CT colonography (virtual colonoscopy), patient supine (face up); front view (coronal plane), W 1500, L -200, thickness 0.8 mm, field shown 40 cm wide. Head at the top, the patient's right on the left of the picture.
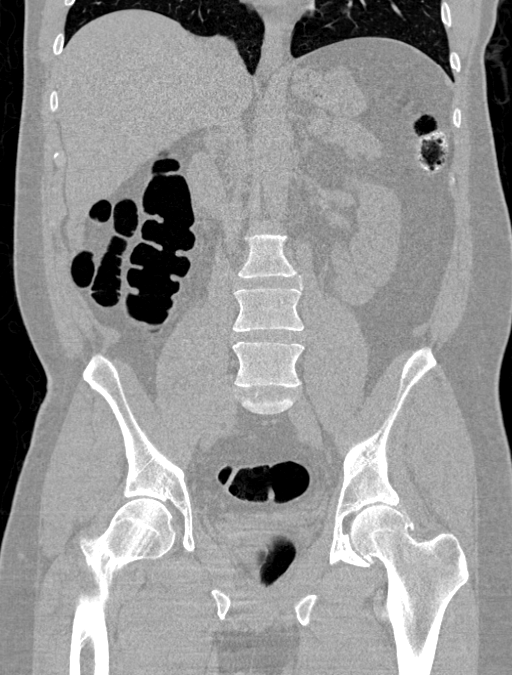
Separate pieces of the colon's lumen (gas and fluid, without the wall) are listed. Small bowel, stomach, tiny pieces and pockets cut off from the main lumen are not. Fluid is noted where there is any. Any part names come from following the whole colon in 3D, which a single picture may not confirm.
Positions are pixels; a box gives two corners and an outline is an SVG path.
Colon lumen: 5 pieces.
1. Colonic loop, on the patient's right: outline M166 159L176 161L177 169L158 173L184 179L193 217L188 229L194 240L190 248L174 251L175 256L187 259L188 268L183 276L170 273L169 279L177 282L178 288L169 297L171 304L165 310L166 317L160 323H149L129 312L128 296H138L140 291L130 285L127 276L131 268L144 267L132 263L130 258L139 244L163 250L161 244L142 237V227L147 220L164 222L158 213L145 211L143 199L149 183L158 175L153 171L155 162Z; 3.1 cm wide.
2. Colonic loop, near the midline: x1=219 y1=468 x2=230 y2=483; 0.7 cm wide.
3. Colonic loop, near the midline: x1=228 y1=462 x2=308 y2=501; 2.8 cm wide; a little fluid, fluid at x1=228 y1=472 x2=238 y2=483.
4. Colonic loop, near the midline: outline M282 545L283 547L288 545L293 547L294 555L285 570L269 583L264 578H262L264 576L263 573L266 570L264 568L266 563L273 559V553L278 548L277 546L279 547Z; 1.5 cm wide.
5. Colonic loop, on the patient's left: outline M422 116H428V120L432 118L435 125L432 130L428 132L423 131L422 135L444 134L446 152L444 153L443 161L439 164V168H424L417 158L418 155H423L421 149L425 145L419 138L422 135L420 134V131L418 129L417 131L415 127V123Z; 1.7 cm wide; part gas, part fluid.